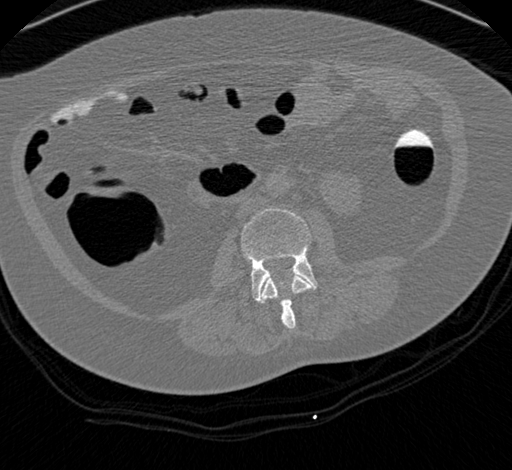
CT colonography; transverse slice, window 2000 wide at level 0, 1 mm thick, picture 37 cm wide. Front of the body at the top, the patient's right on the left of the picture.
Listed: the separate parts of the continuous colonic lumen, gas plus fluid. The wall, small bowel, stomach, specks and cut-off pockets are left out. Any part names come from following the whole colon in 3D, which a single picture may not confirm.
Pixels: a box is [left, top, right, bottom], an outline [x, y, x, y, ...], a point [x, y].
Patient prone: fluid settles along the anterior wall.
The slice lies about 5 cm above the iliac crests. The open lumen of the colon shows in 2 places.
Colon, on the patient's right, at [68, 193, 160, 265]: 4.7 cm wide, no fluid. Colon, on the patient's left, at [395, 129, 432, 183]: 2.7 cm wide, about 30% fluid, contrast-tagged, about 890 HU, up to 15 mm deep, fluid at [396, 129, 431, 149].